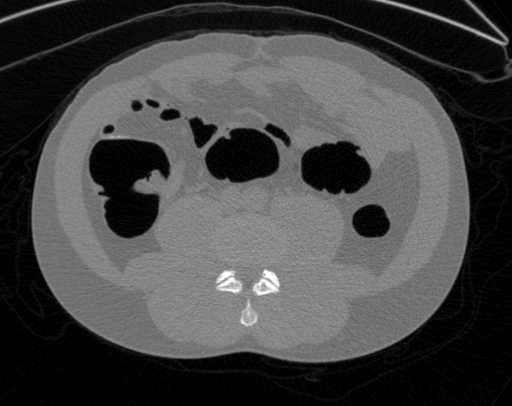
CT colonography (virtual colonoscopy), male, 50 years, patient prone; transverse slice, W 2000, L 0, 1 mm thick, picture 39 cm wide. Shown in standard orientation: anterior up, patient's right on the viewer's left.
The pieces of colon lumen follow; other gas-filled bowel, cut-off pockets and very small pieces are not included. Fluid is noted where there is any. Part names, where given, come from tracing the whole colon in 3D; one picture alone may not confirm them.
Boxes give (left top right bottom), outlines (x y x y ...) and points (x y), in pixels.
Level: about 3 cm above the iliac crests. 4 separate pieces of colon lumen.
1. Cecum, on the patient's right: (90 140 168 237); 3.7 cm wide.
2. Sigmoid colon, near the midline: (206 129 278 181); 3.6 cm wide.
3. Sigmoid colon, on the patient's left: (302 142 369 193); 3.4 cm wide.
4. Descending colon, on the patient's left: (353 205 388 236); 2.3 cm wide.